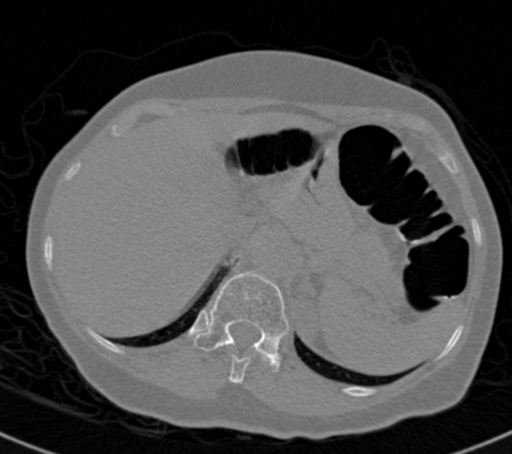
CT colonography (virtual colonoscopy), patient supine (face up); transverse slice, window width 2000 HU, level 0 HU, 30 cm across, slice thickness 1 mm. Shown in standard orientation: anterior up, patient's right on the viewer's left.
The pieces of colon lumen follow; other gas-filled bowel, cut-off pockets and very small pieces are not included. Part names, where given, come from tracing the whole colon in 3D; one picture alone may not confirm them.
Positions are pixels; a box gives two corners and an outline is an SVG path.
The slice lies about 15 cm above the iliac crests. 3 separate pieces of colon lumen.
| Part | Side | Place | Width | Content |
| --- | --- | --- | --- | --- |
| transverse colon | near the midline | x1=238 y1=130 x2=312 y2=173 | 1.9 cm | gas-filled, no fluid |
| splenic flexure running into the transverse colon | on the patient's left | outline M361 126L380 127L397 139L399 145L391 150L389 160L404 153L410 163L404 175L414 170L420 173L427 184L422 194L434 191L441 202L428 217L445 213L450 222L411 239L401 231L409 217L395 223L380 221L370 212L372 203L360 204L347 193L340 179L339 146L348 131Z | 3.1 cm | gas only |
| descending colon running into the splenic flexure | on the patient's left | x1=404 y1=226 x2=467 y2=309 | 3.1 cm | no fluid |
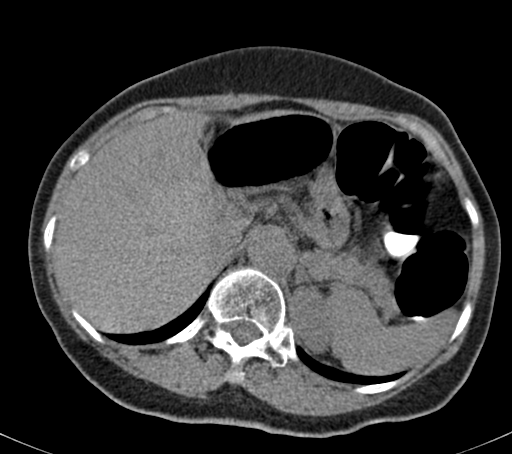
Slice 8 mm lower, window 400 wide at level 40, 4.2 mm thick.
Colon lumen: 6 pieces.
| Part | Side | Place | Width | Content |
| --- | --- | --- | --- | --- |
| transverse colon | near the midline | x1=213 y1=117 x2=330 y2=181 | 3.3 cm | filled with gas |
| transverse colon near the splenic flexure | on the patient's left | x1=337 y1=123 x2=394 y2=199 | 2.8 cm | filled with gas |
| transverse colon | on the patient's left | x1=394 y1=233 x2=413 y2=255 | 1.0 cm | fluid-filled, almost no gas, tagged (1250 HU) |
| transverse colon | on the patient's left | x1=395 y1=214 x2=417 y2=230 | 0.9 cm | gas-filled, no fluid |
| transverse colon | on the patient's left | outline M402 134L406 135L407 143L413 140L419 144L424 151V154L418 163L411 169H406L400 162L397 155L398 143Z | 1.4 cm | filled with gas |
| descending colon near the splenic flexure | on the patient's left | x1=397 y1=235 x2=466 y2=319 | 3.5 cm | a little fluid, tagged (250 HU), up to 4 mm deep, fluid at x1=409 y1=313 x2=424 y2=319 |
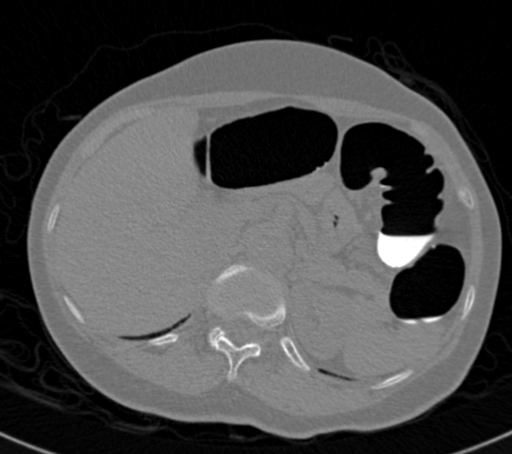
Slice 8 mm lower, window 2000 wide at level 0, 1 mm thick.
4 separate pieces of colon lumen.
| Part | Side | Place | Width | Content |
| --- | --- | --- | --- | --- |
| transverse colon near the hepatic flexure | on the patient's right | x1=195 y1=140 x2=205 y2=172 | 0.7 cm | gas only |
| transverse colon | near the midline | x1=210 y1=107 x2=336 y2=187 | 4.0 cm | filled with gas |
| transverse colon | on the patient's left | outline M368 123L384 124L412 137L423 147V154L432 159L424 172L429 174L436 169L442 176V187L436 195L441 208L432 219V236L410 262L400 267L389 266L380 258L382 209L393 203L383 195L394 188L381 182L388 171L383 166L372 168L368 172L370 179L359 188L348 187L341 173L346 133Z | 2.9 cm | fluid fills about 15%, contrast-tagged, about 1100 HU, up to 21 mm deep, fluid at x1=380 y1=232 x2=432 y2=267 |
| descending colon near the splenic flexure | on the patient's left | x1=390 y1=245 x2=463 y2=323 | 3.3 cm | fluid fills about 5%, tagged (500 HU), up to 5 mm deep, fluid at x1=400 y1=315 x2=441 y2=323 |